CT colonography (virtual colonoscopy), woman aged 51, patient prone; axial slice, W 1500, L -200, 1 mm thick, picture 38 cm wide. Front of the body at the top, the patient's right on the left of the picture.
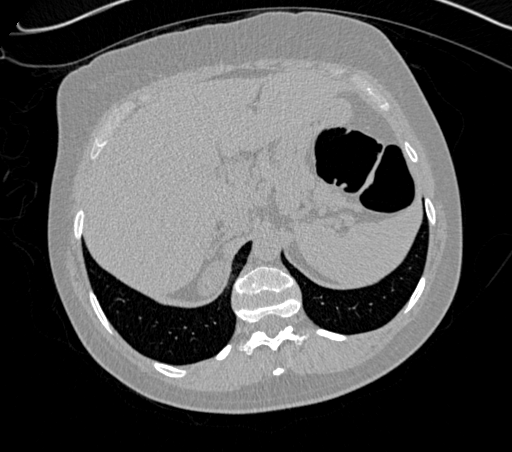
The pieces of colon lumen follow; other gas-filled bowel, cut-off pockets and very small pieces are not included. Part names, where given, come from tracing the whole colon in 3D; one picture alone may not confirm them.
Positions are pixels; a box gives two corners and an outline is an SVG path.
The slice lies about 15 cm above the top of the iliac crests. The open lumen of the colon shows in 2 places.
1. Left colic (splenic) flexure running into the transverse colon, on the patient's left: x1=315 y1=128 x2=381 y2=191; 3.5 cm wide; no fluid.
2. Left colic (splenic) flexure, on the patient's left: outline M389 145L400 149L413 182V197L408 205L400 209L379 211L363 205L360 196L374 182L376 170Z; 3.1 cm wide; no fluid.
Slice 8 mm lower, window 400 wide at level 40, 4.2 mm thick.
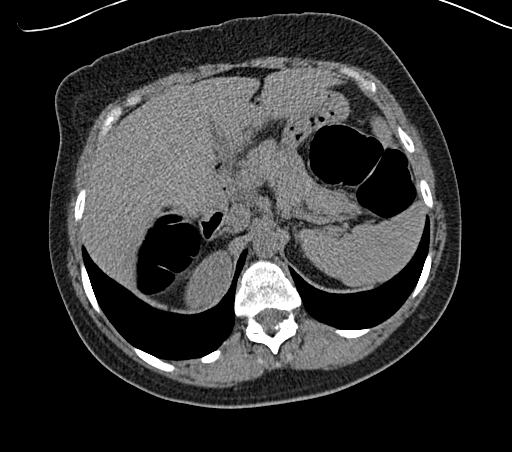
The open lumen of the colon shows in 3 places.
1. Right colic (hepatic) flexure, on the patient's right: x1=143 y1=224 x2=196 y2=289; 2.8 cm wide; no fluid.
2. Left colic (splenic) flexure running into the transverse colon, on the patient's left: x1=311 y1=126 x2=381 y2=183; 3.8 cm wide; no fluid.
3. Left colic (splenic) flexure, on the patient's left: outline M394 150L401 153L406 160L403 167L409 179L402 193L413 187L414 196L401 210L390 215H382L374 211L367 201L361 202L358 191L373 175L385 154Z; 2.8 cm wide; gas-filled, no fluid.
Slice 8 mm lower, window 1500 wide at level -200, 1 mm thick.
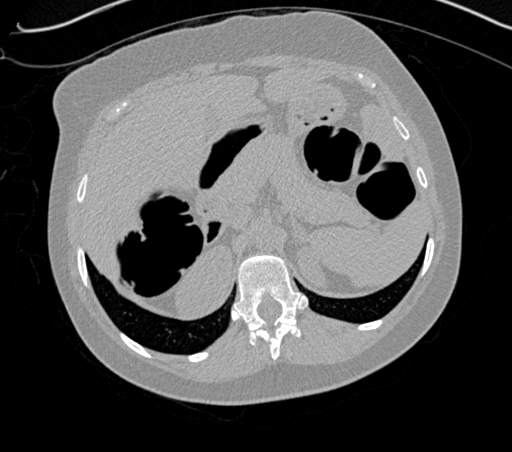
Colon lumen: 4 pieces.
1. Transverse colon running into the right colic (hepatic) flexure, on the patient's right: outline M165 197L187 204L188 208L178 214L191 217V221L183 224L199 229L202 244L194 260L177 270L180 275L171 286L145 296L134 290L136 284L132 279L128 282L122 276L118 246L131 232L138 233L141 242L146 240L141 210L149 201Z; 3.8 cm wide; no fluid.
2. Transverse colon near the left colic (splenic) flexure, on the patient's left: x1=304 y1=126 x2=359 y2=181; 2.9 cm wide; gas-filled, no fluid.
3. Descending colon near the left colic (splenic) flexure, on the patient's left: x1=357 y1=163 x2=414 y2=219; 3.4 cm wide; no fluid.
4. Left colic (splenic) flexure running into the transverse colon, on the patient's left: outline M369 143L374 144L379 150V158L369 170L364 173H359L365 148L366 145Z; 1.2 cm wide; gas only.